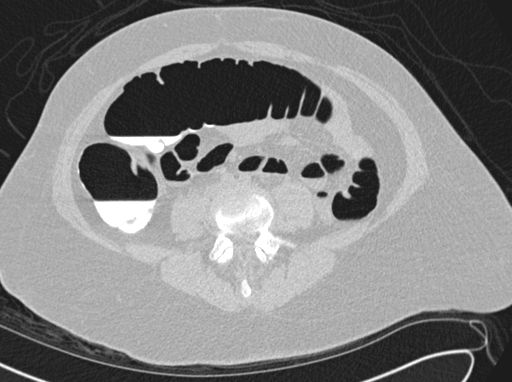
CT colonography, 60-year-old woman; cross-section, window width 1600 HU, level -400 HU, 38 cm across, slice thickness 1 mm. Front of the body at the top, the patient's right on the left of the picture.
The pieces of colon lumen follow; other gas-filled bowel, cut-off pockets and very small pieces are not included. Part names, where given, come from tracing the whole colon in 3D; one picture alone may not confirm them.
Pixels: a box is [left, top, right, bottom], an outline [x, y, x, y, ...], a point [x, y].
Patient supine (face up): fluid settles along the back wall.
Height: about 1 cm above the iliac crests. 4 separate pieces of colon lumen.
1. Ascending colon near the cecum, on the patient's right: [79, 143, 156, 232]; 4.0 cm wide; fluid fills about 30%, tagged (760 HU), up to 26 mm deep, fluid at [95, 198, 154, 232].
2. Transverse colon, across the midline: outline [213, 59, 232, 59, 236, 65, 242, 60, 251, 67, 254, 62, 263, 61, 297, 72, 319, 89, 313, 112, 301, 113, 305, 87, 293, 117, 287, 117, 287, 105, 283, 116, 274, 118, 270, 103, 262, 118, 227, 124, 204, 121, 199, 128, 188, 126, 178, 133, 176, 140, 157, 152, 144, 144, 113, 139, 107, 132, 104, 122, 110, 106, 135, 77, 153, 73, 163, 85, 163, 67, 194, 61, 199, 69, 202, 63]; 4.7 cm wide; fluid fills about 5%, tagged (760 HU), fluid at [111, 134, 179, 152].
3. Transverse colon, on the patient's left: [316, 99, 330, 121]; 1.0 cm wide; filled with gas.
4. Descending colon, on the patient's left: outline [363, 159, 373, 161, 376, 169, 378, 188, 375, 205, 361, 217, 338, 218, 332, 209, 334, 198, 339, 193, 345, 199, 351, 199, 350, 186, 354, 188, 361, 186, 353, 181, 353, 176, 356, 172, 363, 171, 359, 165]; 1.8 cm wide; filled with gas.
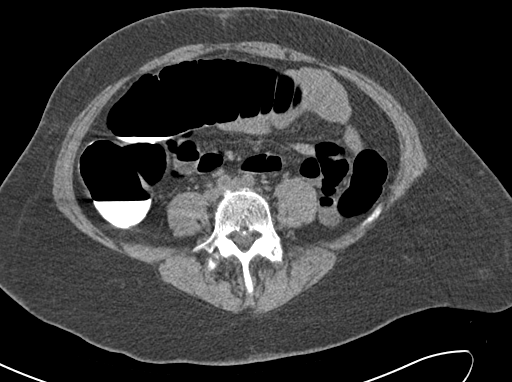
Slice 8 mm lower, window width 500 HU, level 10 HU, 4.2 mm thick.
The open lumen of the colon shows in 4 places.
1. Ascending colon near the cecum, on the patient's right: [81, 141, 164, 227]; 3.7 cm wide; 25% of it is fluid, tagged (740 HU), up to 22 mm deep, fluid at [94, 198, 149, 227].
2. Transverse colon, on the patient's right: [110, 60, 274, 141]; 4.6 cm wide; under 5% fluid, contrast-tagged, about 660 HU, up to 5 mm deep, fluid at [120, 135, 165, 141].
3. Transverse colon, on the patient's left: [275, 78, 292, 110]; 1.1 cm wide; no fluid.
4. Descending colon near the sigmoid colon, on the patient's left: outline [364, 151, 375, 152, 383, 161, 386, 170, 385, 177, 378, 185, 380, 188, 378, 195, 366, 208, 357, 212, 345, 213, 340, 208, 340, 201, 350, 188, 356, 158]; 2.4 cm wide; filled with gas.
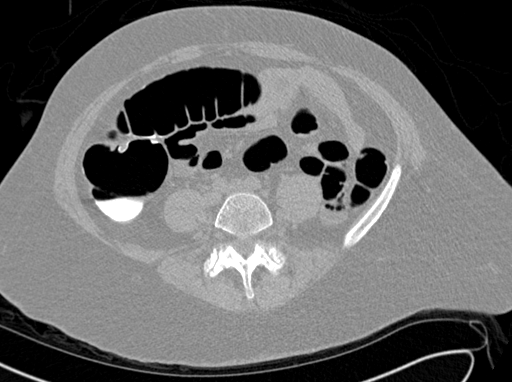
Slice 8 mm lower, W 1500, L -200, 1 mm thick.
Colon lumen: 6 pieces.
1. Upper cecum or lowest ascending colon, on the patient's right: [83, 140, 167, 221]; 3.7 cm wide; 20% of it is fluid, tagged bright, near 720 HU, up to 20 mm deep, fluid at [95, 195, 141, 221].
2. Transverse colon, on the patient's right: [118, 112, 128, 132]; 0.6 cm wide; no fluid.
3. Transverse colon, on the patient's right: outline [197, 68, 248, 74, 256, 80, 257, 98, 244, 105, 242, 79, 240, 107, 235, 111, 219, 115, 216, 96, 213, 119, 206, 119, 202, 105, 201, 119, 192, 120, 185, 104, 185, 125, 179, 127, 174, 123, 173, 129, 165, 134, 155, 129, 148, 135, 134, 133, 125, 101, 166, 76]; 3.4 cm wide; filled with gas.
4. Sigmoid colon, near the midline: outline [270, 136, 275, 136, 281, 140, 285, 146, 285, 156, 277, 161, 270, 161, 269, 166, 262, 170, 251, 170, 244, 162, 243, 158, 245, 153, 262, 139]; 1.9 cm wide; gas only.
5. Descending colon, on the patient's left: [351, 185, 369, 203]; 1.1 cm wide; filled with gas.
6. Descending colon near the sigmoid colon, on the patient's left: [356, 148, 386, 187]; 2.1 cm wide; no fluid.